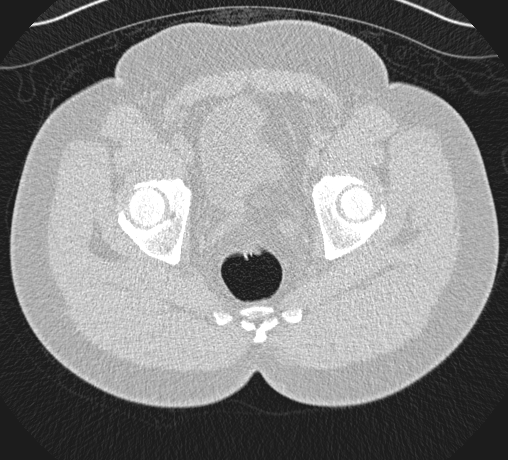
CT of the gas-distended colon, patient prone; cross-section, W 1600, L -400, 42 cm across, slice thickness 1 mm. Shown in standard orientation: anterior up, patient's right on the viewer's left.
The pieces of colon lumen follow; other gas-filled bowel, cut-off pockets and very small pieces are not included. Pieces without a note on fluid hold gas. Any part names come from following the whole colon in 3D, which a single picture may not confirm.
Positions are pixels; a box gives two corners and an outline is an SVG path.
The slice lies about 12 cm below the top of the iliac crests. Colon lumen: one piece.
1. Rectum, near the midline: x1=221 y1=252 x2=281 y2=300; 3.3 cm wide.
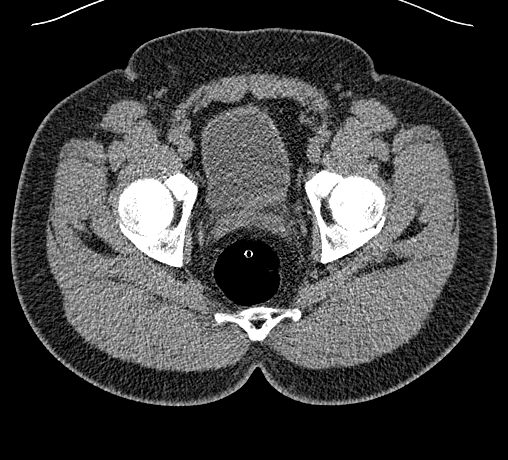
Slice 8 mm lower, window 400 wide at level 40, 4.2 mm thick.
The open lumen of the colon shows in one place.
1. Rectum, near the midline: x1=215 y1=244 x2=276 y2=304; 3.9 cm wide.
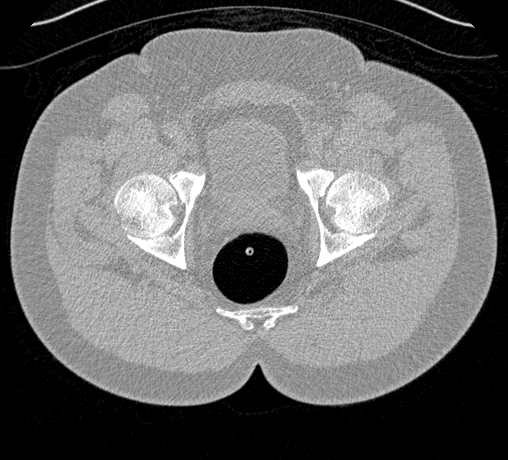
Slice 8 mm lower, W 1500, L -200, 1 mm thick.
One piece of colon lumen.
1. Rectum, near the midline: x1=213 y1=233 x2=287 y2=303; 5.2 cm wide.